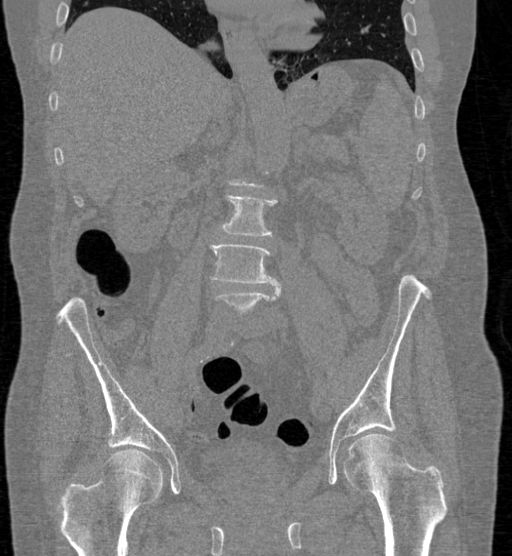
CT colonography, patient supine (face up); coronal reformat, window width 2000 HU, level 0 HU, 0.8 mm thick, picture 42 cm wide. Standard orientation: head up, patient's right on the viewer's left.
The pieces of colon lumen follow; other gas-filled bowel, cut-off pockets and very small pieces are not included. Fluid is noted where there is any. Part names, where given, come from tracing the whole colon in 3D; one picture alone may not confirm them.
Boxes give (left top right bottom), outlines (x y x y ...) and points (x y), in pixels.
The open lumen of the colon shows in 5 places.
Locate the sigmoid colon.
Near the midline, (203 357 240 392), 2.5 cm wide; near the midline, (225 385 248 407), 0.7 cm wide; near the midline, (231 394 266 424), 2.0 cm wide; on the patient's left, (278 419 307 445), 2.0 cm wide.
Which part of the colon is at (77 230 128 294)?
Cecum, 3.1 cm wide.